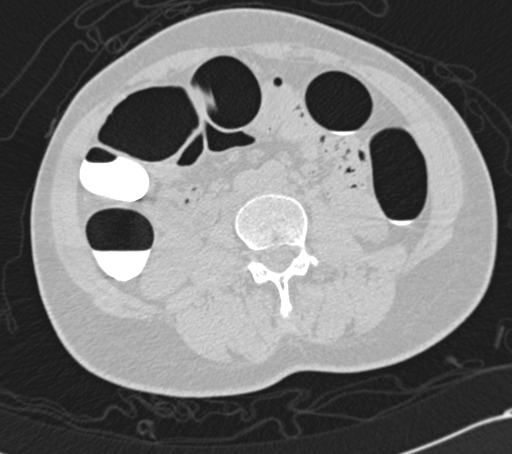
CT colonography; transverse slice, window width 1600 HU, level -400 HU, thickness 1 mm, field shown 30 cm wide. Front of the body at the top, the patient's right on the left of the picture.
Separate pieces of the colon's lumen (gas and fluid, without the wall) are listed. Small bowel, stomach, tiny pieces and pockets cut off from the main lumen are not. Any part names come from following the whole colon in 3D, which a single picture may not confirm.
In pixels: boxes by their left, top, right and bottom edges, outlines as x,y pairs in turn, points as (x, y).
Patient supine (face up): fluid settles along the posterior wall.
Height: about 5 cm above the iliac crests. Colon lumen: 5 pieces.
Colon, on the patient's right, at outline (156,87,181,88,197,117,196,126,173,153,145,161,139,198,112,198,88,190,84,163,91,149,101,149,116,159,135,158,99,139,109,115,128,96): 4.1 cm wide, about 30% fluid, tagged (960 HU), up to 26 mm deep, fluid at (l=84, t=157, r=146, b=200). Colon, on the patient's right, at (l=86, t=209, r=152, b=280): 3.5 cm wide, about 35% fluid, contrast-tagged, about 920 HU, up to 19 mm deep, fluid at (l=93, t=248, r=149, b=280). Colon, on the patient's right, at (l=193, t=56, r=260, b=127): 2.7 cm wide, filled with gas. Colon, on the patient's left, at (l=306, t=72, r=371, b=135): 3.3 cm wide, fluid fills about 5%, contrast-tagged, about 510 HU, up to 4 mm deep, fluid at (l=328, t=130, r=355, b=135). Colon, on the patient's left, at (l=370, t=129, r=426, b=225): 3.1 cm wide, a little fluid, tagged (490 HU), up to 5 mm deep, fluid at (l=390, t=218, r=413, b=225).